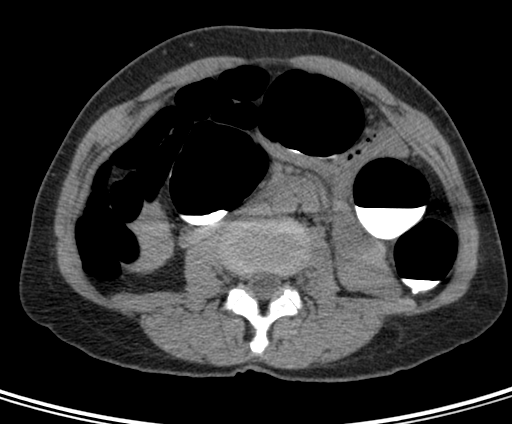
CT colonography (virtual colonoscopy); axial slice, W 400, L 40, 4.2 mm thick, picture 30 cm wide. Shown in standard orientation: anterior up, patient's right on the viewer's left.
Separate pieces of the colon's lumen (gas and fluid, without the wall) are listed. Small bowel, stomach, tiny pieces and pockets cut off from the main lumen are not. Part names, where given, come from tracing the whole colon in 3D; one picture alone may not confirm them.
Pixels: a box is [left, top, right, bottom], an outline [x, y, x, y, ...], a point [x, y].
The fluid lies against the back wall of the bowel, so the patient is supine (face up).
Height: about 5 cm above the top of the iliac crests. 4 separate pieces of colon lumen.
1. Ascending colon near the hepatic flexure, on the patient's right: [171, 122, 265, 224]; 4.3 cm wide; about 10% fluid, tagged (1090 HU), up to 12 mm deep, fluid at [182, 205, 228, 224].
2. Transverse colon, on the patient's left: [265, 72, 361, 155]; 4.2 cm wide; filled with gas.
3. Transverse colon, on the patient's left: [355, 160, 424, 238]; 3.8 cm wide; 40% of it is fluid, contrast-tagged, about 920 HU, up to 21 mm deep, fluid at [357, 203, 424, 238].
4. Descending colon, on the patient's left: [396, 222, 454, 291]; 3.2 cm wide; about 10% fluid, tagged (930 HU), up to 9 mm deep, fluid at [403, 276, 439, 291].